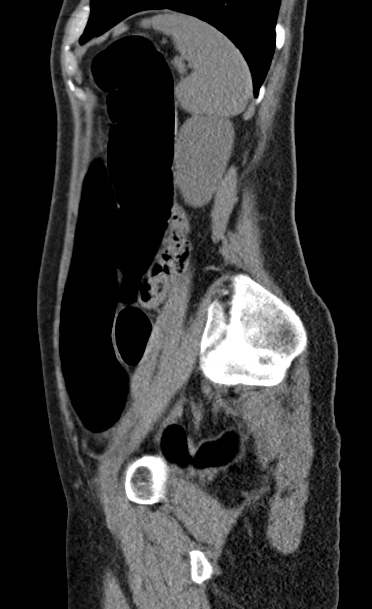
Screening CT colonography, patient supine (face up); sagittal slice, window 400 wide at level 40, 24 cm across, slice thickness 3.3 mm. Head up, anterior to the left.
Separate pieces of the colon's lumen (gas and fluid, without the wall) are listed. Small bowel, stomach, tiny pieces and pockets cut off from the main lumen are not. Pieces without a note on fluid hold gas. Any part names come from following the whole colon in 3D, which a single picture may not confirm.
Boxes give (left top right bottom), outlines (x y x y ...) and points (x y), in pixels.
The plane lies 7 cm left of the midline. The open lumen of the colon shows in 5 places.
1. Transverse colon: (61 170 124 427); 3.7 cm wide.
2. Descending colon running into the left colic (splenic) flexure: (94 38 172 273); 4.2 cm wide.
3. Sigmoid-descending junction: (117 309 149 364); 2.1 cm wide.
4. Sigmoid colon: (165 428 185 457); 1.3 cm wide.
5. Sigmoid colon: outline (226 438 230 439 231 446 228 454 223 460 199 460 200 452 203 447 218 444); 1.1 cm wide.